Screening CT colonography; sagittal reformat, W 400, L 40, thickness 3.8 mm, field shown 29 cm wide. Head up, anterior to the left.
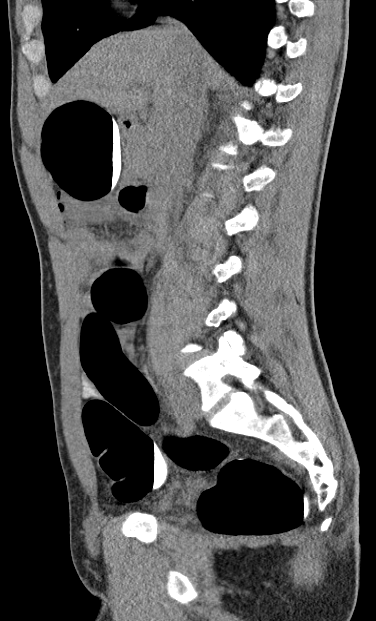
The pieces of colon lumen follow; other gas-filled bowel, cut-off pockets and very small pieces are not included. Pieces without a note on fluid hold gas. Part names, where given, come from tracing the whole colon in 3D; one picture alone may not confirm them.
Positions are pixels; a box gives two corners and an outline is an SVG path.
Patient supine (lying on the back): fluid settles along the posterior wall.
The plane lies 3 cm right of the midline. Colon lumen: 6 pieces.
1. Transverse colon near the right colic (hepatic) flexure: x1=42 y1=102 x2=119 y2=199; 5.5 cm wide; about 10% fluid, contrast-tagged, about 940 HU, up to 7 mm deep, fluid at x1=111 y1=123 x2=119 y2=187.
2. Sigmoid colon: outline M91 315L105 320L116 337L122 356L148 385L156 402V413L151 421L140 422L113 404L85 370L81 357L82 329Z; 3.1 cm wide.
3. Sigmoid colon: outline M91 401L106 403L156 444L165 464V476L158 487L131 500L115 495V485L125 482L128 474L113 478L102 467L100 460L112 448L111 443L96 455L93 453L83 420L84 409Z; 3.3 cm wide; about 10% fluid, contrast-tagged, about 710 HU, up to 11 mm deep, fluid at x1=151 y1=446 x2=165 y2=489.
4. Ascending colon: x1=92 y1=269 x2=145 y2=322; 3.6 cm wide.
5. Rectosigmoid region: x1=169 y1=438 x2=226 y2=467; 2.2 cm wide.
6. Rectum: x1=199 y1=460 x2=307 y2=533; 5.4 cm wide; under 5% fluid, contrast-tagged, about 340 HU, up to 5 mm deep, fluid at x1=301 y1=495 x2=307 y2=519.